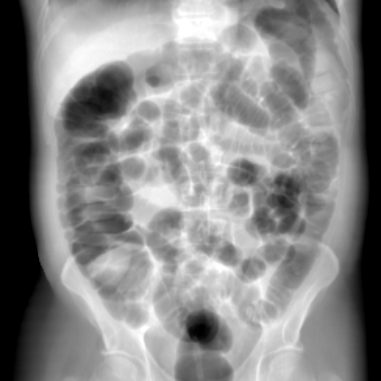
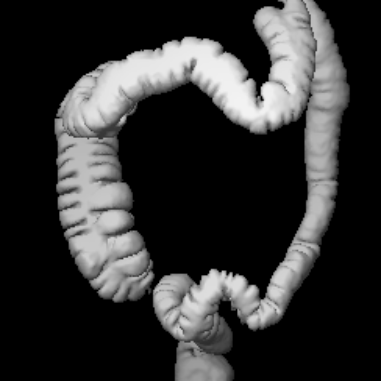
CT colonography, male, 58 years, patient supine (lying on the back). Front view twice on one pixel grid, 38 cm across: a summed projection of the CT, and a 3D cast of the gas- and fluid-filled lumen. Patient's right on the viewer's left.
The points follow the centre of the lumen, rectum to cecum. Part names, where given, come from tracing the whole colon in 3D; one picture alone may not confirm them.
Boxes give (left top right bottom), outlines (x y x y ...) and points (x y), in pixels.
Rectum: (188 372) -> (199 342) -> (208 332) -> (206 328).
Rectosigmoid region: (206 328) -> (197 306) -> (176 287).
Sigmoid colon: (176 287) -> (171 316) -> (196 326) -> (210 292) -> (242 295) -> (263 316) -> (279 304).
Sigmoid-descending junction: (279 304) -> (293 272) -> (305 247) -> (312 230).
Descending colon: (312 230) -> (325 196) -> (321 167) -> (323 127) -> (336 106) -> (331 71) -> (313 38).
Splenic flexure: (313 38) -> (281 20) -> (274 24).
Transverse colon: (274 24) -> (293 49) -> (291 84) -> (276 110) -> (242 105) -> (218 73) -> (187 60) -> (149 71) -> (116 90) -> (95 118) -> (90 100) -> (115 86).
Right colic (hepatic) flexure: (115 86) -> (98 98) -> (79 119).
Ascending colon: (79 119) -> (87 153) -> (91 190) -> (99 228) -> (100 236).
Cecum-ascending junction: (100 236) -> (128 252).
Cecum: (128 252) -> (120 260).
Length along the centre, lowest rectum to cecum: 154 cm. Gas 1,890 mL, fluid 180 mL. Most fluid lies in the descending colon (70 mL). Widest in the ascending colon, 4.3 cm. Above the top of the iliac crests, the splenic flexure rises 21 cm and the hepatic flexure 13 cm.